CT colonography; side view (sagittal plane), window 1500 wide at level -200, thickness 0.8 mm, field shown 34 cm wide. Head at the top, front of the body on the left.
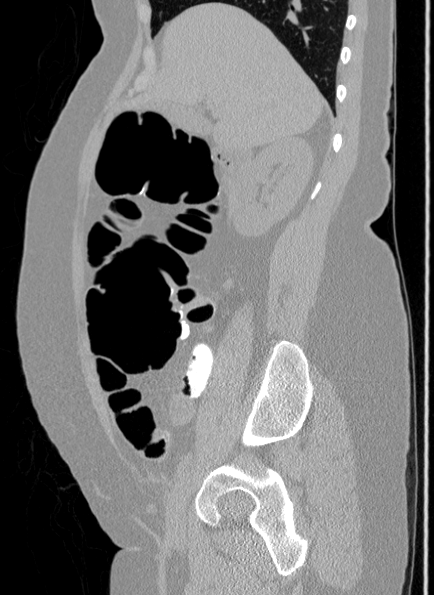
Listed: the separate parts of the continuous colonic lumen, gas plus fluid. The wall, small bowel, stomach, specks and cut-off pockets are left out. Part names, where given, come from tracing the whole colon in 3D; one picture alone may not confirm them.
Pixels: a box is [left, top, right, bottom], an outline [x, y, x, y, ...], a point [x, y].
Patient supine (face up): fluid settles along the posterior wall.
The plane lies 5 cm right of the midline. The open lumen of the colon shows in 4 places.
| Part | Place | Width | Content |
| --- | --- | --- | --- |
| cecum | [86, 236, 189, 373] | 6.4 cm | a little fluid, contrast-tagged, about 850 HU, up to 10 mm deep, fluid at [177, 321, 189, 339] |
| transverse colon running into the hepatic flexure | [96, 112, 217, 203] | 4.7 cm | filled with gas |
| ascending colon near the cecum | outline [172, 224, 176, 224, 204, 238, 205, 242, 203, 247, 192, 253, 185, 252, 175, 247, 167, 237, 167, 230, 171, 227] | 1.7 cm | gas-filled, no fluid |
| ascending colon near the hepatic flexure | outline [189, 209, 200, 211, 208, 216, 205, 217, 201, 215, 199, 217, 210, 224, 210, 231, 203, 231, 177, 218, 180, 214, 187, 214] | 1.1 cm | no fluid |